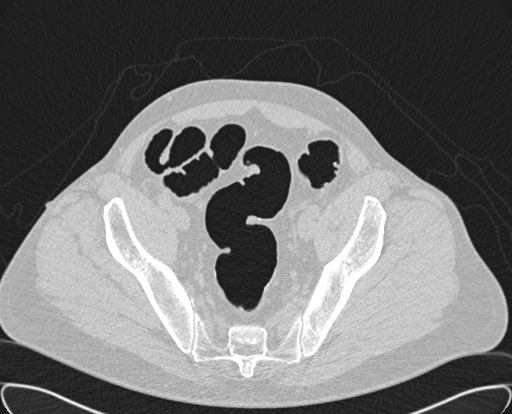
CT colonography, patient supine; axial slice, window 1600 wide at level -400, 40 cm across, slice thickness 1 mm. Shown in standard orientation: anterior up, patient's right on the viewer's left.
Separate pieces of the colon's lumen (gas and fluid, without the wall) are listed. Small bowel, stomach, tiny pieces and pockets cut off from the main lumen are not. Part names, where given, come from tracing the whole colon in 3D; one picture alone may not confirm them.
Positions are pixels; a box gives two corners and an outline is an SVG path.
The slice lies about 9 cm below the iliac crests. 2 separate pieces of colon lumen.
1. Sigmoid colon near the rectum, near the midline: outline M255 147L281 153L288 164L290 180L286 198L273 216H246V225L269 229L275 241L276 261L257 303L245 309L228 299L218 281L217 259L231 249L220 247L210 236L206 211L217 191L236 182L244 186L243 179L261 172L256 163L248 159L244 163L246 152Z; 3.8 cm wide; gas-filled, no fluid.
2. Sigmoid colon, on the patient's left: x1=298 y1=141 x2=338 y2=187; 2.3 cm wide; gas-filled, no fluid.
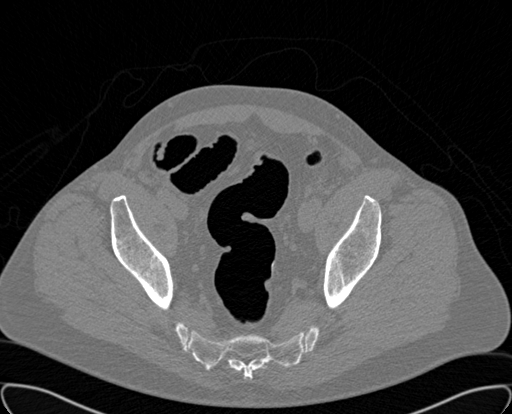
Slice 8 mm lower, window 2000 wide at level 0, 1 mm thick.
The open lumen of the colon shows in 2 places.
1. Sigmoid colon near the rectum, near the midline: outline M263 156L280 162L286 169L287 192L271 217H258L248 211L240 215L242 221L267 228L274 244L270 275L263 281L267 292L263 313L258 319L241 321L224 304L215 285L221 257L232 247L218 243L207 221L218 194L251 176L254 166L263 163Z; 3.8 cm wide; filled with gas.
2. Sigmoid colon, on the patient's left: x1=307 y1=152 x2=319 y2=164; 0.7 cm wide; filled with gas.
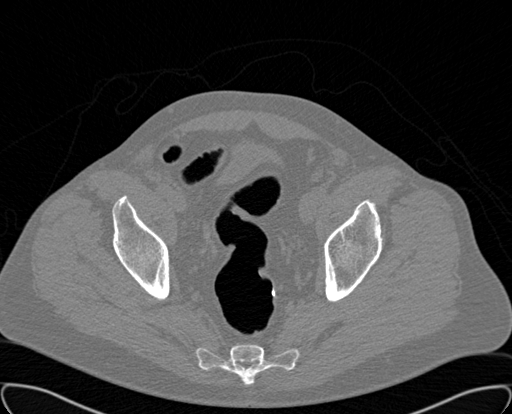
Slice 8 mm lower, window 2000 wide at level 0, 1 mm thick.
The open lumen of the colon shows in 2 places.
1. Rectum near the sigmoid colon, near the midline: x1=215 y1=210 x2=272 y2=333; 3.9 cm wide; gas-filled; some tagged residue lies along the wall.
2. Sigmoid colon, near the midline: x1=233 y1=177 x2=279 y2=214; 2.3 cm wide; gas only.